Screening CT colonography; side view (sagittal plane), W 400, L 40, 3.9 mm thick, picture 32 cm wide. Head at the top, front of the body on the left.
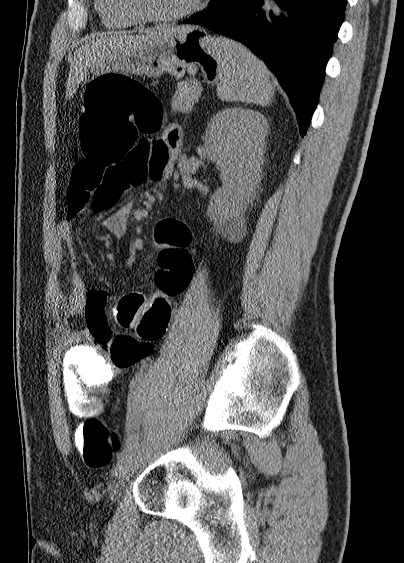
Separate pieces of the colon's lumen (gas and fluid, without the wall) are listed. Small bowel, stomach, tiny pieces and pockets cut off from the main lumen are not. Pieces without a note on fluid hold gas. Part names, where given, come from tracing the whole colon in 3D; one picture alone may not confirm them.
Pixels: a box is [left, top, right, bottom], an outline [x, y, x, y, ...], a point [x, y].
Position: prone (lying on the front), as the fluid layers on the front side.
The plane lies 5 cm left of the midline. Colon lumen: 2 pieces.
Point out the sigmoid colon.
[76, 421, 109, 466], 2.3 cm wide, 20% of it is fluid, contrast-tagged, about 660 HU, up to 9 mm deep, fluid at [76, 422, 86, 453].
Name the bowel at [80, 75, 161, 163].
Transverse colon, 3.9 cm wide.